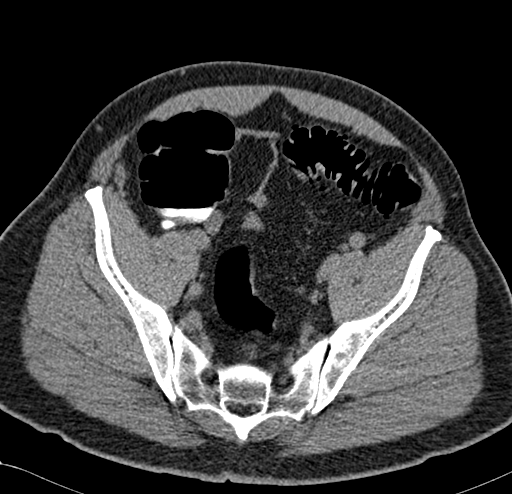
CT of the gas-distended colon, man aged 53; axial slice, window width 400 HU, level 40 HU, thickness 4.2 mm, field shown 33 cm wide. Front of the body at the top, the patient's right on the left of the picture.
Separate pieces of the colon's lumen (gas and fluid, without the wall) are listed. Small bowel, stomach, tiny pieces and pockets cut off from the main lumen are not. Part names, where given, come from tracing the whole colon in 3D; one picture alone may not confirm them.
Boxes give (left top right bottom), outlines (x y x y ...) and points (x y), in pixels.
Patient supine (lying on the back): fluid settles along the back wall.
The slice lies about 8 cm below the iliac crests. The open lumen of the colon shows in 4 places.
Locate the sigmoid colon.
Sigmoid colon near the rectum, near the midline, outline (232 253 238 253 242 257 249 295 267 313 266 324 259 320 252 324 239 324 236 321 230 321 223 314 218 297 220 272 223 262), 2.1 cm wide, filled with gas; on the patient's left, outline (314 128 321 129 324 137 333 132 336 140 340 138 340 141 344 142 341 146 343 152 352 146 347 153 349 158 354 157 358 151 362 152 362 159 353 165 352 171 355 173 364 165 364 168 356 178 351 176 347 191 338 184 344 174 342 170 334 172 331 168 327 175 327 166 320 159 316 159 313 164 307 163 303 170 291 156 286 154 286 144 291 147 296 144 292 135 296 130 305 129 306 138 310 141 313 138), 1.6 cm wide, no fluid; sigmoid colon near the descending colon, on the patient's left, outline (398 165 402 167 400 175 405 177 407 181 410 181 413 187 418 189 418 193 415 199 408 203 403 203 398 198 393 198 391 200 391 210 386 213 378 208 385 194 384 188 382 186 378 189 376 198 373 200 375 188 381 170 387 167 384 174 385 181 391 177 394 168), 1.5 cm wide, no fluid.
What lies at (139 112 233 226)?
Cecum, 4.2 cm wide, fluid fills about 10%, tagged (320 HU), fluid at (149 203 213 226).
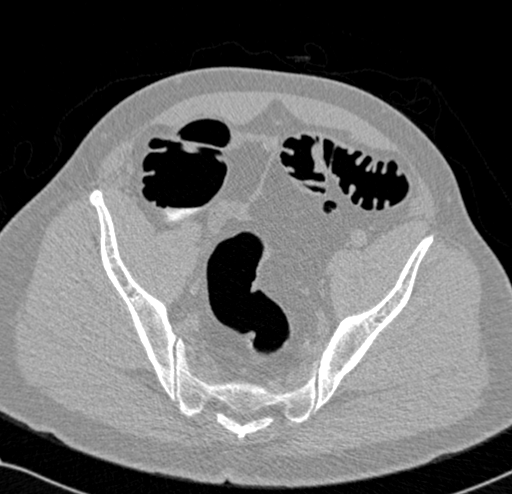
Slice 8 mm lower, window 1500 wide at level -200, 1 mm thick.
5 separate pieces of colon lumen.
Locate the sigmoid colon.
Sigmoid colon near the rectum, near the midline, outline (241 233 256 237 262 247 249 292 260 291 278 306 287 323 286 338 273 350 259 350 254 346 253 329 241 332 225 324 210 303 209 259 220 243), 3.0 cm wide, gas-filled, no fluid; on the patient's left, outline (302 136 310 137 313 140 309 151 313 162 312 172 321 174 323 180 297 178 290 173 294 173 295 169 291 165 285 165 282 162 282 152 289 156 293 156 295 153 291 147 283 145 285 141 289 138 300 140), 1.3 cm wide, gas only; on the patient's left, outline (325 139 332 143 333 151 338 147 346 150 348 155 360 152 354 160 356 166 368 156 370 160 364 167 365 172 375 173 378 163 381 162 380 173 383 175 392 161 396 165 395 175 403 175 407 183 404 196 393 204 390 204 387 198 384 199 379 209 378 198 375 196 369 209 361 205 364 200 362 196 354 203 352 196 357 189 356 185 350 183 347 192 343 191 340 177 332 170 333 154 328 165 324 158), 1.6 cm wide, filled with gas.
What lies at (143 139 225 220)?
Cecum, 3.8 cm wide, about 10% fluid, tagged (360 HU), up to 11 mm deep, fluid at (161 204 204 220).
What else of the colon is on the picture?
Cecum, on the patient's right, (179 120 229 146), 1.5 cm wide, gas only.
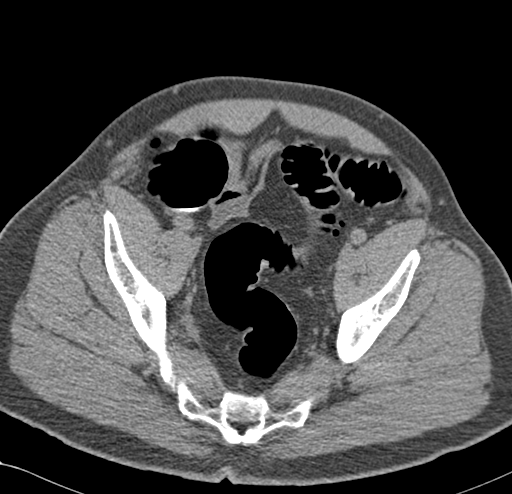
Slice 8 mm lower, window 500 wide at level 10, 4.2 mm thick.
4 separate pieces of colon lumen.
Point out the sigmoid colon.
Sigmoid colon near the rectum, near the midline, outline (246 224 277 236 288 255 281 266 262 256 254 272 255 280 243 290 247 294 259 289 275 297 295 326 291 347 267 372 244 366 240 354 249 347 246 337 254 326 248 323 240 327 219 316 206 282 206 257 212 243), 3.2 cm wide, gas only; on the patient's left, outline (291 147 298 149 306 147 313 151 320 151 321 154 317 157 317 160 322 163 325 170 321 171 319 176 328 178 330 182 324 186 313 188 309 193 325 195 332 192 337 199 336 202 330 202 323 206 317 205 307 194 303 193 298 181 295 180 289 183 286 180 285 177 291 177 293 172 284 170 283 163 293 164 296 161 294 157 284 154), 1.8 cm wide, gas-filled, no fluid; on the patient's left, (341 161 400 202), 1.9 cm wide, filled with gas.
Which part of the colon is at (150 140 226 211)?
Cecum, 3.6 cm wide, about 5% fluid, tagged (270 HU), up to 4 mm deep, fluid at (171 205 199 211).